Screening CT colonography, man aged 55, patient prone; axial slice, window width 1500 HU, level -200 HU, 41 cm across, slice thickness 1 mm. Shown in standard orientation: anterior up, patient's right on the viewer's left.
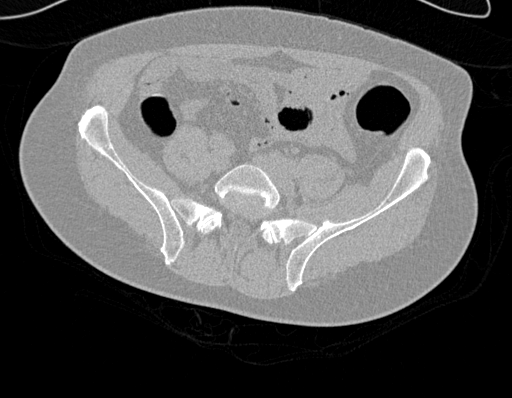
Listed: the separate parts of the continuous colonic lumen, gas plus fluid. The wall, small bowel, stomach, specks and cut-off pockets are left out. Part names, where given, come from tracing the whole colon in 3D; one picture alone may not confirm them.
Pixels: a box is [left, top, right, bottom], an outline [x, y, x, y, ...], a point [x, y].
The slice lies about 4 cm below the top of the iliac crests. The open lumen of the colon shows in 2 places.
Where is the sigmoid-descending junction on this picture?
On the patient's left, [357, 86, 409, 133], 3.5 cm wide, no fluid.
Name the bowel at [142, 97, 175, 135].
Cecum near the ascending colon, 2.1 cm wide, gas only.